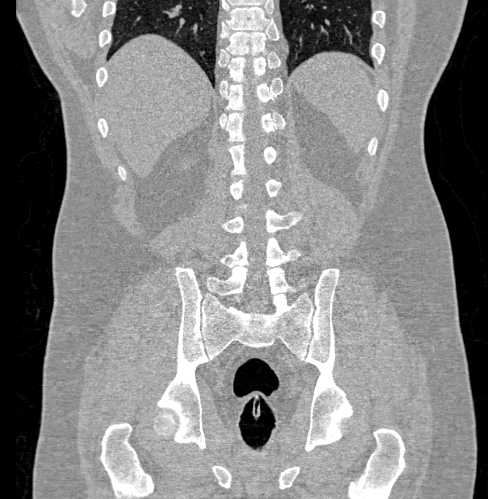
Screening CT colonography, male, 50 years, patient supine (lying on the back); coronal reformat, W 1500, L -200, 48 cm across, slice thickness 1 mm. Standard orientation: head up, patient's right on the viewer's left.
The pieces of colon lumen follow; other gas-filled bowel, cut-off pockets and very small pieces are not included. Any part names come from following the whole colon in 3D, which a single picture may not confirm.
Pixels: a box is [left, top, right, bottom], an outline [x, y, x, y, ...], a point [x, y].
Colon lumen: 2 pieces.
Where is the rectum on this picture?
Near the midline, outline [260, 397, 268, 406, 273, 416, 274, 426, 270, 430, 267, 440, 262, 445, 251, 446, 244, 440, 239, 425, 244, 424, 240, 423, 241, 415, 246, 404, 252, 398, 250, 412, 254, 420, 256, 421, 259, 419, 261, 414], 2.5 cm wide, no fluid.
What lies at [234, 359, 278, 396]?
Rectosigmoid region, 2.9 cm wide, no fluid.